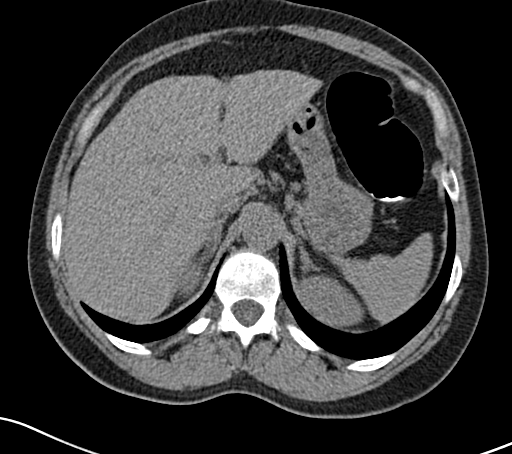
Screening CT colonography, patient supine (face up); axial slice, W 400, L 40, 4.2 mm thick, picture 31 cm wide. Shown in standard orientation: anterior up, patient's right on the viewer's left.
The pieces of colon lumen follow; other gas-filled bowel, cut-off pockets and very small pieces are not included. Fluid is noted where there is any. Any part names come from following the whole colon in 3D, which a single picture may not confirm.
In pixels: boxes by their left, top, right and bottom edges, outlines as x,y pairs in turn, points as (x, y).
Level: about 12 cm above the iliac crests. One piece of colon lumen.
| Part | Side | Place | Width | Content |
| --- | --- | --- | --- | --- |
| left colic (splenic) flexure | on the patient's left | outline (350,74,379,79,387,86,384,98,390,103,390,114,370,128,382,128,395,120,416,140,421,168,419,181,410,193,390,195,389,191,377,196,352,169,345,152,347,145,340,141,328,109,332,86) | 3.9 cm | gas, with bright residue at its wall |